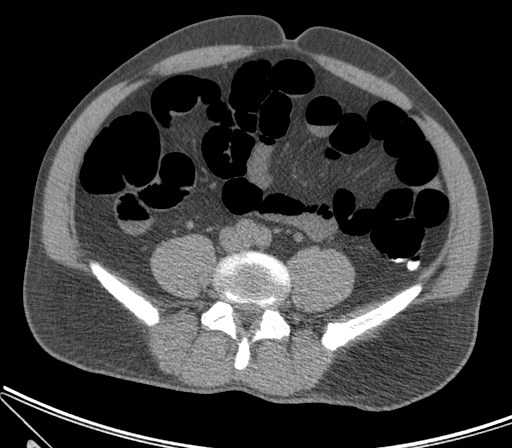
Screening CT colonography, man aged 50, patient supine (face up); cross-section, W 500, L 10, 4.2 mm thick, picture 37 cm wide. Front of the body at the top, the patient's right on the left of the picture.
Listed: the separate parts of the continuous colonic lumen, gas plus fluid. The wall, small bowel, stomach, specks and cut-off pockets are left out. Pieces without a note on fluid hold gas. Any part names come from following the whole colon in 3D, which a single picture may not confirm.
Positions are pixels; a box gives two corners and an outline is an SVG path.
Height: about 1 cm below the top of the iliac crests. 2 separate pieces of colon lumen.
1. Ascending colon, on the patient's right: x1=82 y1=115 x2=157 y2=192; 3.3 cm wide.
2. Junction of the sigmoid and descending colon, on the patient's left: x1=372 y1=220 x2=421 y2=256; 2.4 cm wide.